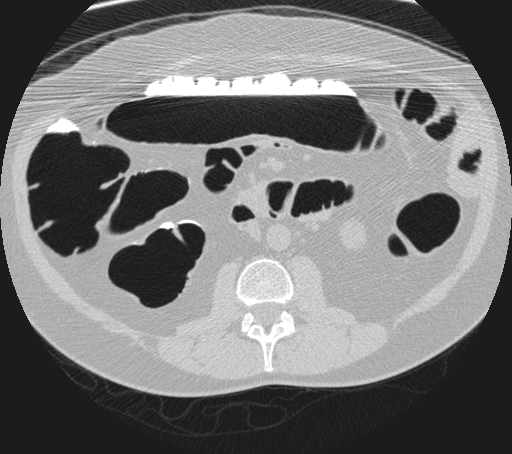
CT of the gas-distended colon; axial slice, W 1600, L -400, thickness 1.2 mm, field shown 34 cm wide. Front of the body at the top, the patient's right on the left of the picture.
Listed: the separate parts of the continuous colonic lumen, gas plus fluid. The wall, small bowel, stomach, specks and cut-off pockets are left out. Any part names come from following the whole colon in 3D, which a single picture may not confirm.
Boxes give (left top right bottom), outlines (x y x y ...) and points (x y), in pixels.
Patient prone (face down): fluid settles along the front wall.
Level: about 7 cm above the top of the iliac crests. The open lumen of the colon shows in 6 places.
Colonic loop, on the patient's right, at outline (61 119 77 128 83 146 119 149 128 159 124 171 98 187 105 190 122 179 114 198 93 225 97 232 95 243 82 251 77 245 66 255 39 235 55 222 53 219 34 227 29 191 41 183 29 184 27 180 33 152 47 129): 4.1 cm wide, fluid fills about 5%, tagged bright, near 910 HU, up to 11 mm deep, fluid at (46 119 77 135). Colonic loop, across the midline, at (107 73 374 149): 4.3 cm wide, about 25% fluid, contrast-tagged, about 980 HU, up to 19 mm deep, fluid at (145 73 354 101). Colonic loop, on the patient's right, at outline (183 220 196 222 204 240 200 254 185 274 181 291 172 300 147 306 136 294 112 281 109 266 113 257 124 248 144 245 163 223 172 223 170 232 185 244 178 223): 3.9 cm wide, a little fluid, tagged (1090 HU), up to 5 mm deep, fluid at (159 222 174 229). Colonic loop, on the patient's right, at outline (155 171 168 171 185 178 187 190 184 195 128 230 112 230 112 215 120 204 131 177): 2.7 cm wide, filled with gas. Colonic loop, on the patient's left, at (389 237 406 254): 0.8 cm wide, filled with gas. Colonic loop, on the patient's left, at (397 194 458 251): 3.2 cm wide, no fluid.